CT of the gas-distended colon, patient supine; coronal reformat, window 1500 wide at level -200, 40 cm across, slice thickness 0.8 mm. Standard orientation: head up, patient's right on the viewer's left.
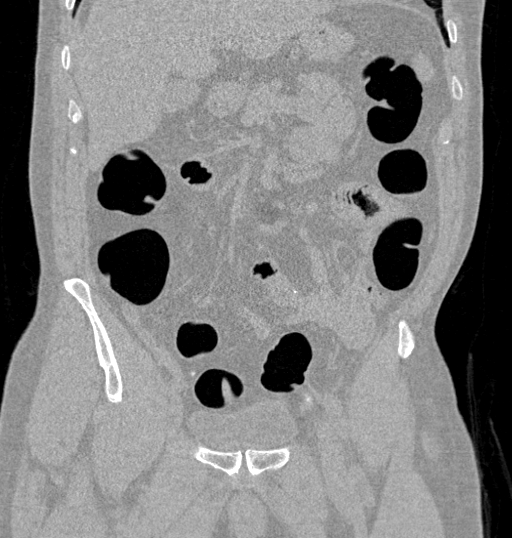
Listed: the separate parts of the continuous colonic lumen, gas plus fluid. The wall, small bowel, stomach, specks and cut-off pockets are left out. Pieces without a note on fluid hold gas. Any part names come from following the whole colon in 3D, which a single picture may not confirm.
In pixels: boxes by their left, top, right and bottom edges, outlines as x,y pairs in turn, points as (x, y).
8 separate pieces of colon lumen.
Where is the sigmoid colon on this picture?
On the patient's right, (l=177, t=323, r=216, b=357), 2.2 cm wide; on the patient's right, outline (213,369,234,375,241,384,240,393,239,395,236,395,228,378,223,376,220,381,223,404,218,407,203,404,198,398,195,390,195,385,200,377,206,371), 2.0 cm wide; near the midline, (l=261, t=333, r=311, b=390), 2.9 cm wide.
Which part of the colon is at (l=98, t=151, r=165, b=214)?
Right colic (hepatic) flexure, 3.6 cm wide.
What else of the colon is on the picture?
Ascending colon, on the patient's right, (l=98, t=230, r=168, b=304), 4.7 cm wide.
Descending colon near the splenic flexure, on the patient's left, (l=364, t=57, r=421, b=142), 2.8 cm wide.
Junction of the sigmoid and descending colon, on the patient's left, (l=373, t=218, r=421, b=289), 3.1 cm wide.
Descending colon, on the patient's left, (l=378, t=150, r=426, b=193), 3.2 cm wide.